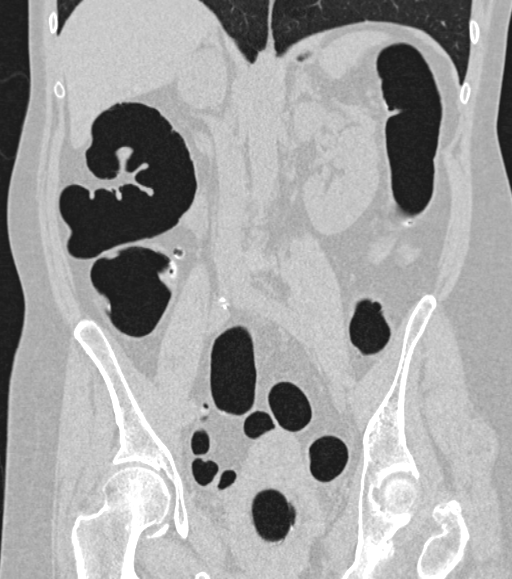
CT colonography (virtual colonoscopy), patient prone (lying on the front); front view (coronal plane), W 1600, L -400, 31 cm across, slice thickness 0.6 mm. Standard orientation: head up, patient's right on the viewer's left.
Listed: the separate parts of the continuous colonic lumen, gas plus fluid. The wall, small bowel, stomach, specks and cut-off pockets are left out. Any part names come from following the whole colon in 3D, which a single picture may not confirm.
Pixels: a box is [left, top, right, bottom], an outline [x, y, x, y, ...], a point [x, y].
8 separate pieces of colon lumen.
| Part | Side | Place | Width | Content |
| --- | --- | --- | --- | --- |
| transverse colon running into the right colic (hepatic) flexure | on the patient's right | outline [117, 104, 141, 104, 155, 109, 171, 127, 170, 132, 179, 135, 192, 164, 193, 197, 168, 229, 151, 237, 118, 243, 94, 256, 75, 256, 68, 247, 73, 231, 60, 209, 61, 194, 68, 186, 81, 186, 90, 200, 96, 190, 104, 189, 111, 193, 114, 190, 115, 199, 120, 201, 120, 188, 130, 184, 149, 197, 154, 193, 153, 188, 136, 180, 138, 173, 149, 167, 147, 162, 127, 170, 127, 161, 134, 151, 131, 146, 123, 145, 114, 151, 118, 167, 112, 178, 100, 178, 88, 166, 86, 152, 93, 142, 94, 122] | 3.1 cm | gas-filled, no fluid |
| cecum near the ascending colon | on the patient's right | [91, 247, 169, 335] | 3.4 cm | gas only |
| sigmoid colon | near the midline | [211, 327, 255, 414] | 2.7 cm | filled with gas |
| rectum | near the midline | [253, 490, 294, 539] | 2.2 cm | filled with gas |
| sigmoid colon | near the midline | [269, 382, 310, 430] | 2.2 cm | filled with gas |
| sigmoid colon | on the patient's left | [310, 437, 347, 481] | 2.2 cm | filled with gas |
| junction of the sigmoid and descending colon | on the patient's left | [350, 301, 389, 353] | 2.3 cm | no fluid |
| descending colon running into the left colic (splenic) flexure | on the patient's left | [377, 45, 440, 213] | 3.0 cm | gas-filled, no fluid |